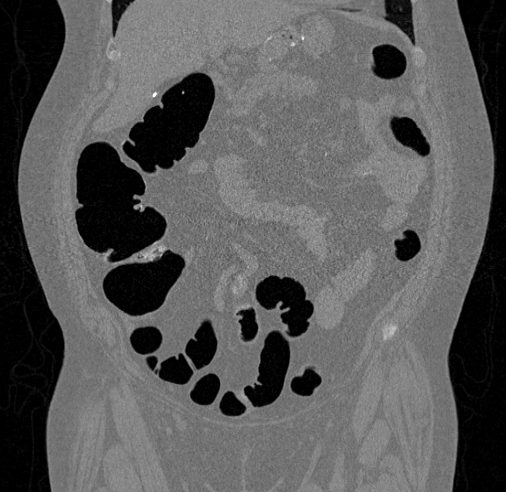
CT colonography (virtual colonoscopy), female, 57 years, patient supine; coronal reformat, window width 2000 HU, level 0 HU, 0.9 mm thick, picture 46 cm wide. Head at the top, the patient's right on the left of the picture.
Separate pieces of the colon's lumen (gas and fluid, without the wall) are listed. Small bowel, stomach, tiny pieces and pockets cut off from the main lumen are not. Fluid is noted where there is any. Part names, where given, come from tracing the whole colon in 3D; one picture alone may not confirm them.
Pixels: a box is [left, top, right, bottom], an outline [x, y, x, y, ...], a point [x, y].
The open lumen of the colon shows in 8 places.
1. Ascending colon near the hepatic flexure, on the patient's right: outline [96, 142, 113, 148, 119, 160, 140, 175, 144, 189, 142, 194, 132, 195, 133, 200, 139, 201, 132, 205, 133, 209, 141, 213, 151, 207, 165, 222, 160, 237, 113, 262, 110, 257, 114, 249, 107, 247, 98, 252, 88, 246, 76, 219, 76, 211, 84, 205, 77, 196, 78, 162, 83, 150]; 5.1 cm wide; gas-filled; some tagged residue lies along the wall.
2. Cecum, on the patient's right: outline [167, 250, 181, 257, 184, 265, 157, 308, 131, 314, 116, 306, 106, 296, 103, 284, 111, 270, 122, 265, 153, 263, 155, 260, 156, 263]; 4.5 cm wide; gas, with bright residue at its wall.
3. Transverse colon near the hepatic flexure, on the patient's right: outline [197, 73, 210, 78, 214, 93, 197, 140, 193, 146, 185, 146, 183, 156, 174, 158, 171, 166, 163, 168, 155, 163, 153, 171, 144, 170, 123, 149, 127, 141, 133, 147, 136, 145, 129, 136, 131, 129, 144, 121, 152, 107, 164, 107, 162, 98, 170, 88]; 4.4 cm wide.
4. Sigmoid colon, on the patient's left: outline [270, 276, 279, 279, 290, 278, 298, 282, 303, 288, 304, 299, 312, 304, 312, 312, 305, 320, 308, 323, 306, 329, 299, 334, 288, 333, 290, 332, 289, 325, 283, 321, 281, 314, 287, 312, 290, 307, 281, 309, 284, 302, 282, 300, 276, 302, 274, 307, 266, 308, 257, 299, 257, 286]; 2.3 cm wide.
5. Sigmoid colon, on the patient's left: [291, 370, 320, 395]; 1.6 cm wide.
6. Left colic (splenic) flexure, on the patient's left: [373, 45, 405, 78]; 2.6 cm wide.
7. Descending colon, on the patient's left: outline [394, 117, 397, 119, 405, 117, 411, 119, 414, 122, 416, 127, 420, 130, 420, 134, 427, 143, 428, 152, 425, 155, 422, 155, 411, 146, 404, 145, 397, 139, 391, 124, 391, 121]; 2.1 cm wide.
8. Sigmoid-descending junction, on the patient's left: [395, 231, 419, 260]; 1.8 cm wide.